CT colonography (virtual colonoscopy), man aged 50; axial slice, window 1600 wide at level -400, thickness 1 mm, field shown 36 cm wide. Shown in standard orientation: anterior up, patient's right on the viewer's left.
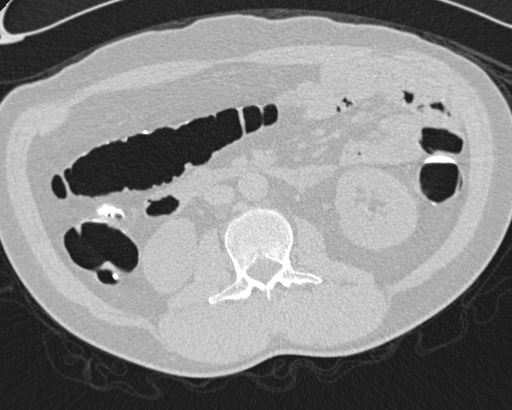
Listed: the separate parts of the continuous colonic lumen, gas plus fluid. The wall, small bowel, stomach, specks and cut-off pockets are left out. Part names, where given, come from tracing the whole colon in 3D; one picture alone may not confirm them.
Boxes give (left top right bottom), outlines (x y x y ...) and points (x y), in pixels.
The fluid lies against the front wall of the bowel, so the patient is prone.
The slice lies about 8 cm above the top of the iliac crests. The open lumen of the colon shows in 6 places.
Transverse colon, on the patient's right, at (52 176 65 197): 0.8 cm wide, gas only. Transverse colon, on the patient's right, at outline (227 109 237 112 240 136 213 150 202 163 185 162 183 170 170 181 142 189 125 185 120 190 90 195 76 194 66 179 65 171 96 148 117 141 125 143 130 137 149 135 157 129 177 130 196 119 216 118): 3.5 cm wide, gas only. Ascending colon, on the patient's right, at outline (110 205 121 209 122 213 114 215 112 223 107 222 106 226 118 230 128 238 137 251 136 263 129 270 108 259 93 268 86 268 72 258 65 245 65 235 69 230 73 228 80 236 86 220 96 217 103 208): 2.6 cm wide, about 15% fluid, tagged bright, near 420 HU, fluid at (86 205 122 224). Ascending colon, on the patient's right, at (97 270 115 283): 0.8 cm wide, gas only. Transverse colon, near the midline, at outline (269 105 273 105 276 109 275 120 269 124 265 124 262 120 257 128 247 132 243 109 251 106 256 107 262 117 265 111 264 109): 1.1 cm wide, no fluid. Descending colon, on the patient's left, at (421 156 457 201): 2.5 cm wide, about 15% fluid, tagged (1050 HU), up to 6 mm deep, fluid at (426 156 453 164).